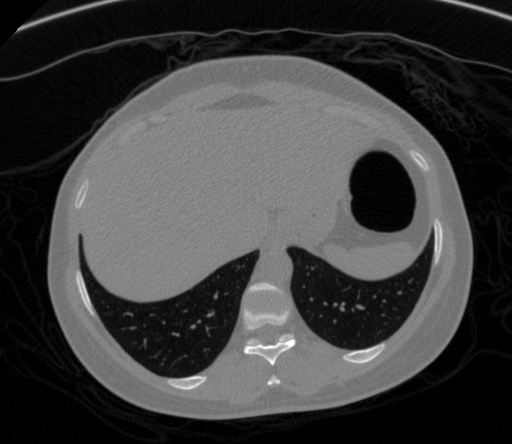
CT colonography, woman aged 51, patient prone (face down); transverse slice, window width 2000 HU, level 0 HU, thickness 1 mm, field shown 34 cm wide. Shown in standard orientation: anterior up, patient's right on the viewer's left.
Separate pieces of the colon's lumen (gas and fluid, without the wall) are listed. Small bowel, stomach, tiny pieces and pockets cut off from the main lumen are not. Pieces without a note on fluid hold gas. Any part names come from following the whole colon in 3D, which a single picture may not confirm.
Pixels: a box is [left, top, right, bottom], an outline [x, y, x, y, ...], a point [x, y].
Level: about 18 cm above the iliac crests. Colon lumen: one piece.
1. Splenic flexure, on the patient's left: [350, 152, 414, 231]; 4.0 cm wide.